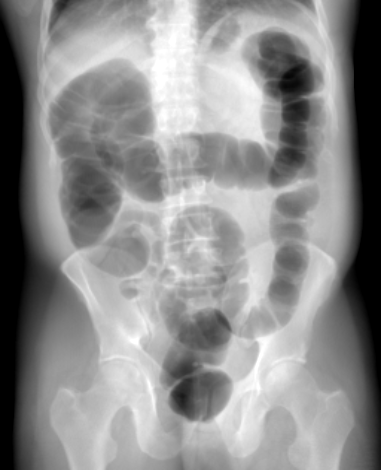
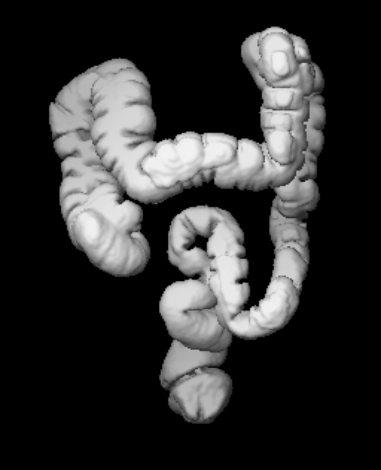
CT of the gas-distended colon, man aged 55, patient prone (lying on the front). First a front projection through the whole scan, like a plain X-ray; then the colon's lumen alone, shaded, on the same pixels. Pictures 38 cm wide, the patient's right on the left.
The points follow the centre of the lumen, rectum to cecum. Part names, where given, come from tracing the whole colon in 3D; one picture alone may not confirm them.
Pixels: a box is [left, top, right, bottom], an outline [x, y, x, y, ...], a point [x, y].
Rectum: [208, 414], [205, 385], [186, 365], [199, 351].
Rectosigmoid region: [199, 351], [215, 327], [187, 322].
Sigmoid colon: [187, 322], [185, 298], [213, 285], [187, 261], [183, 228], [218, 220], [225, 246], [229, 282], [231, 318], [264, 322], [281, 294].
Junction of the sigmoid and descending colon: [281, 294], [289, 270], [294, 254], [293, 238].
Descending colon: [293, 238], [290, 208], [297, 190], [298, 156], [306, 120], [298, 100], [301, 78], [272, 77], [263, 64].
Left colic (splenic) flexure: [263, 64], [285, 50], [281, 64], [287, 81].
Transverse colon: [287, 81], [285, 114], [287, 152], [257, 168], [221, 160], [184, 170], [150, 186], [132, 165], [121, 128], [123, 109].
Hepatic flexure: [123, 109], [103, 88], [80, 111].
Ascending colon: [80, 111], [82, 151], [88, 183], [89, 215], [109, 218].
Cecum-ascending junction: [109, 218], [115, 253], [112, 265].
Cecum: [112, 265], [97, 239].
The colon measures 177 cm along its middle. Lumen volume: 2,370 mL gas, 110 mL fluid. Widest in the hepatic flexure, 4.2 cm. Above the iliac crests, the splenic flexure rises 19 cm and the hepatic flexure 14 cm.